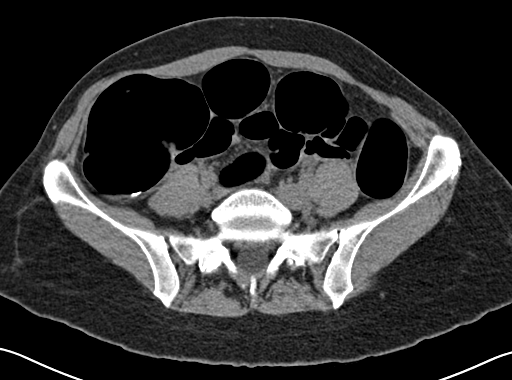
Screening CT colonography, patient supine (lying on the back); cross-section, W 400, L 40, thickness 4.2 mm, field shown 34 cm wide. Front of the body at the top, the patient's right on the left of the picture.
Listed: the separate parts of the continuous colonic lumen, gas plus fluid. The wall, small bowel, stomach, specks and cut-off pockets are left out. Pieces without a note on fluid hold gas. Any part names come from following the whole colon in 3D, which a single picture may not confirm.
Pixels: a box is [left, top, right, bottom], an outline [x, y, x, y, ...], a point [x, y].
Height: about 3 cm below the iliac crests. Colon lumen: 5 pieces.
1. Cecum near the ascending colon, on the patient's right: [85, 75, 208, 191]; 4.7 cm wide.
2. Transverse colon, near the midline: [205, 60, 268, 116]; 3.4 cm wide.
3. Sigmoid colon, near the midline: outline [245, 157, 258, 158, 260, 161, 259, 169, 253, 175, 247, 176, 239, 181, 230, 183, 226, 182, 223, 178, 224, 173, 234, 167, 239, 160]; 1.3 cm wide.
4. Transverse colon, on the patient's left: [276, 73, 338, 132]; 3.6 cm wide.
5. Junction of the sigmoid and descending colon, on the patient's left: [357, 122, 405, 195]; 3.1 cm wide.